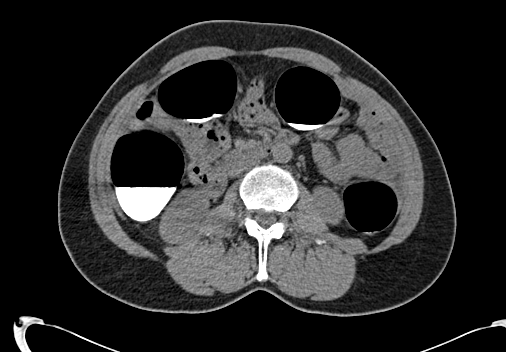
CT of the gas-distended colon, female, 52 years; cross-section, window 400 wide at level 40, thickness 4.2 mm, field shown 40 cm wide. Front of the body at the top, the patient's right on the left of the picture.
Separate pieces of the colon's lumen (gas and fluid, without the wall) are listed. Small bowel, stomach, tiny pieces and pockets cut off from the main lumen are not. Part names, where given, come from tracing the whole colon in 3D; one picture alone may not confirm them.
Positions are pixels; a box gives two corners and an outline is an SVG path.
Position: supine (face up), as the fluid layers on the back side.
Height: about 5 cm above the top of the iliac crests. The open lumen of the colon shows in 4 places.
1. Ascending colon, on the patient's right: x1=112 y1=134 x2=182 y2=220; 5.1 cm wide; 35% of it is fluid, tagged bright, near 900 HU, up to 28 mm deep, fluid at x1=116 y1=185 x2=174 y2=220.
2. Transverse colon, on the patient's right: x1=159 y1=61 x2=235 y2=121; 4.3 cm wide; under 5% fluid, tagged bright, near 690 HU, up to 5 mm deep, fluid at x1=197 y1=115 x2=212 y2=121.
3. Transverse colon, on the patient's left: x1=276 y1=68 x2=338 y2=129; 4.5 cm wide; about 5% fluid, contrast-tagged, about 1040 HU, up to 6 mm deep, fluid at x1=289 y1=122 x2=320 y2=129.
4. Descending colon, on the patient's left: x1=345 y1=183 x2=395 y2=230; 3.6 cm wide; filled with gas.